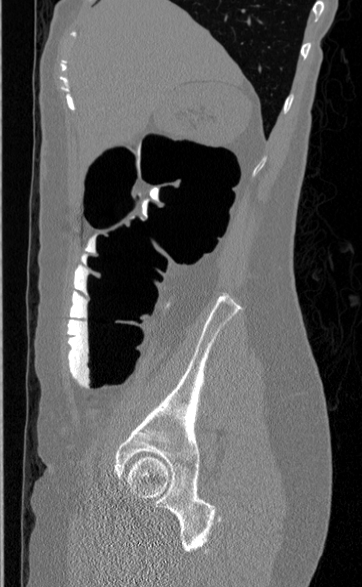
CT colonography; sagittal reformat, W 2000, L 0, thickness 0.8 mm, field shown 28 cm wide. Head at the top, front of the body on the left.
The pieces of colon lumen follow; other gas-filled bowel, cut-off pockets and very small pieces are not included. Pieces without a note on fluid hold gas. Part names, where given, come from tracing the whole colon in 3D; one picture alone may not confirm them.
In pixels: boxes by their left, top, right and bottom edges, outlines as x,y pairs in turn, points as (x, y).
Patient prone (face down): fluid settles along the anterior wall.
The plane lies 9 cm right of the midline. Colon lumen: 2 pieces.
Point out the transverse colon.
(l=84, t=148, r=136, b=228), 3.6 cm wide, gas, with bright residue at its wall.
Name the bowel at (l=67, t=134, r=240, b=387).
Stretch from the hepatic flexure to the cecum, 5.4 cm wide, about 15% fluid, contrast-tagged, about 1030 HU, up to 20 mm deep, fluid at (l=142, t=186, r=160, b=215), (l=85, t=235, r=97, b=252), (l=76, t=254, r=88, b=269) and (l=67, t=272, r=91, b=387).